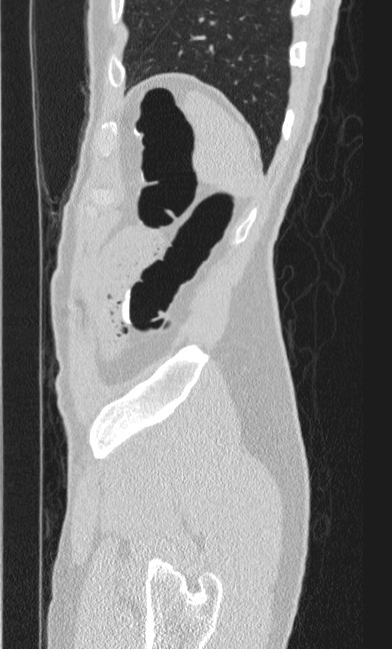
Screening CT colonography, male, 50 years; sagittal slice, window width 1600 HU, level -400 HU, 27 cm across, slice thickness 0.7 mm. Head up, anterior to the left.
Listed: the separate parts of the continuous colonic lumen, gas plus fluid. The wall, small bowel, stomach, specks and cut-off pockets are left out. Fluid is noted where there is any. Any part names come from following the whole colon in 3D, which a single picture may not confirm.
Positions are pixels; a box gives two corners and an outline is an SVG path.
Patient prone: fluid settles along the front wall.
The plane lies 12 cm left of the midline. Colon lumen: 2 pieces.
1. Descending colon: outline M217 193L231 198L229 220L207 257L190 278L178 285L165 310L159 308L149 320L162 322L157 328L146 329L126 322L122 311L124 295L136 283L143 282L141 277L146 269L164 260L179 229L196 207Z; 2.5 cm wide; 5% of it is fluid, tagged bright, near 920 HU, up to 8 mm deep, fluid at x1=122 y1=290 x2=132 y2=323.
2. Splenic flexure running into the transverse colon: x1=137 y1=88 x2=196 y2=227; 3.4 cm wide.